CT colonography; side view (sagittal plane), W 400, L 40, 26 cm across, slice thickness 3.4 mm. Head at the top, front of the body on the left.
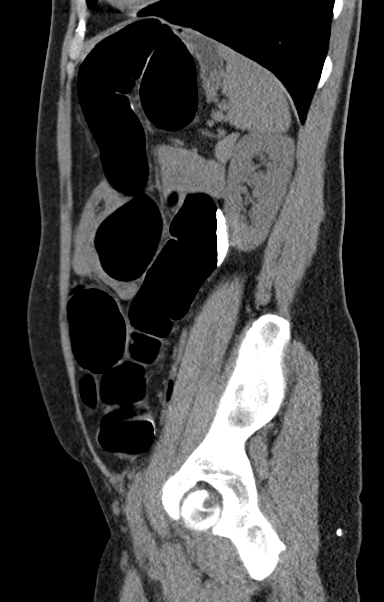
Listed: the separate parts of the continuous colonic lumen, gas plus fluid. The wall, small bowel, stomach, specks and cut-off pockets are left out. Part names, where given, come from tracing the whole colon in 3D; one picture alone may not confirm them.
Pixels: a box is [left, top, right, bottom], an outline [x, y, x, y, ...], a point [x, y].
The fluid lies against the back wall of the bowel, so the patient is supine (face up).
The plane lies 6 cm left of the midline. 8 separate pieces of colon lumen.
1. Transverse colon: [69, 289, 124, 370]; 3.6 cm wide; no fluid.
2. Left colic (splenic) flexure running into the transverse colon: outline [147, 20, 157, 21, 158, 27, 139, 74, 128, 77, 133, 83, 126, 92, 111, 90, 112, 95, 125, 97, 143, 136, 144, 177, 133, 188, 119, 189, 108, 174, 102, 145, 85, 113, 79, 75, 82, 64, 100, 43, 133, 23]; 3.1 cm wide; filled with gas.
3. Sigmoid colon: [97, 200, 159, 279]; 3.9 cm wide; gas only.
4. Sigmoid colon: [99, 422, 152, 452]; 1.9 cm wide; filled with gas.
5. Sigmoid colon: [102, 364, 141, 400]; 2.2 cm wide; gas-filled, no fluid.
6. Sigmoid colon: outline [197, 196, 207, 198, 220, 211, 226, 251, 220, 264, 197, 287, 186, 311, 178, 318, 164, 314, 169, 326, 163, 334, 148, 332, 137, 327, 131, 318, 132, 303, 168, 242, 180, 240, 171, 232, 171, 225, 187, 199]; 3.5 cm wide; fluid fills about 5%, contrast-tagged, about 1210 HU, up to 9 mm deep, fluid at [215, 210, 227, 265].
7. Sigmoid colon: [136, 337, 155, 361]; 1.2 cm wide; gas-filled, no fluid.
8. Descending colon running into the left colic (splenic) flexure: [141, 26, 196, 129]; 3.7 cm wide; no fluid.